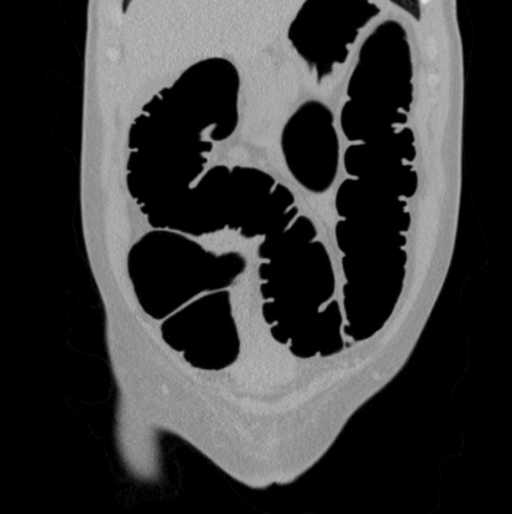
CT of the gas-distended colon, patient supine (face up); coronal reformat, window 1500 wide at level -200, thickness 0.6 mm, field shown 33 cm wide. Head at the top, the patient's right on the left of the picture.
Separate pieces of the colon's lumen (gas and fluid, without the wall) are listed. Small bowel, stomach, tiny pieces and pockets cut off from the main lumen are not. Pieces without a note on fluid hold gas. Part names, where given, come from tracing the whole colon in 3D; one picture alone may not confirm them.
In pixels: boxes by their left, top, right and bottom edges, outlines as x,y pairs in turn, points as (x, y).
The open lumen of the colon shows in 5 places.
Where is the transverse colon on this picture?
Across the midline, outline (210,59,225,60,236,72,236,120,221,139,212,136,214,121,198,132,198,140,210,147,199,152,205,161,187,187,192,190,222,166,230,173,235,167,265,173,273,181,270,195,278,185,286,188,292,201,282,212,296,210,283,231,306,218,314,231,308,241,320,243,329,261,332,291,316,311,336,303,338,350,299,356,291,350,291,337,282,342,273,335,279,322,267,321,263,308,275,298,265,297,261,288,269,279,260,268,271,262,260,254,264,232,247,236,240,225,228,224,200,234,154,226,142,210,145,202,129,189,128,163,139,150,129,145,130,131,138,117,151,115,144,106,155,96,162,100,161,91), 4.1 cm wide; on the patient's left, (l=336, t=22, r=416, b=338), 3.7 cm wide.
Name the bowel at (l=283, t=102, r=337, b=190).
Sigmoid colon, 3.4 cm wide.
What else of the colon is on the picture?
Cecum near the ascending colon, on the patient's right, outline (156,231,183,237,216,258,232,253,241,259,241,270,227,285,203,288,164,316,154,317,137,295,129,271,129,255,143,237), 4.5 cm wide.
Cecum, on the patient's right, (l=162, t=292, r=238, b=368), 3.7 cm wide.